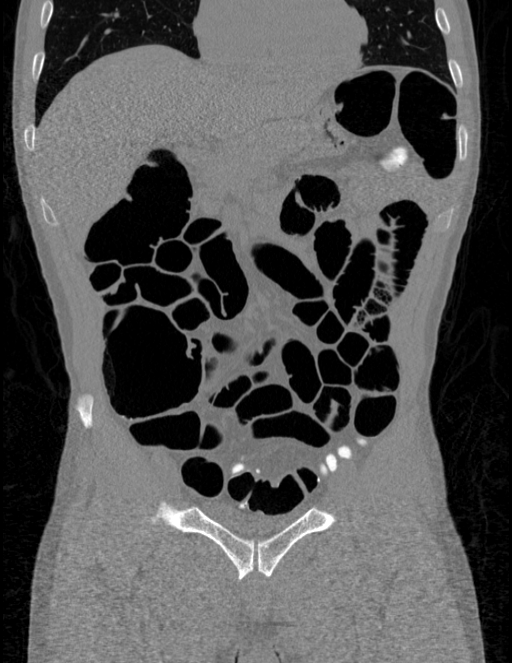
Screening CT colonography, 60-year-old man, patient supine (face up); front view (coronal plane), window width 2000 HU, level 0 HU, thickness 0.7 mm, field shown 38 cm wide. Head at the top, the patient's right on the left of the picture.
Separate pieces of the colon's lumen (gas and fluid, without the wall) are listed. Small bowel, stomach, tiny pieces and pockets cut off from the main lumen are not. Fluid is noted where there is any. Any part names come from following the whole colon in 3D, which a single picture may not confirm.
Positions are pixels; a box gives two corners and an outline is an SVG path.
Colon lumen: 12 pieces.
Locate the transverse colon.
On the patient's left, x1=335 y1=71 x2=394 y2=136, 3.5 cm wide.
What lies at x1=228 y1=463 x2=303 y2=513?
Sigmoid colon, 2.0 cm wide, about 10% fluid, tagged bright, near 550 HU, fluid at x1=231 y1=463 x2=256 y2=476.
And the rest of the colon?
Ascending colon near the hepatic flexure, on the patient's right, outline M154 151L169 152L186 171L191 188V196L186 199L187 221L176 236L164 239L160 235L155 245H148L153 250L148 262L90 260L85 244L92 226L121 200H133L128 186L135 171L143 165L159 166L152 157Z, 4.0 cm wide.
Cecum, on the patient's right, x1=103 y1=306 x2=200 y2=417, 6.1 cm wide.
Sigmoid colon, on the patient's right, x1=130 y1=412 x2=199 y2=449, 2.5 cm wide.
Sigmoid colon, on the patient's right, x1=182 y1=458 x2=222 y2=496, 2.2 cm wide.
Sigmoid colon, on the patient's right, x1=200 y1=426 x2=219 y2=448, 1.1 cm wide.
Sigmoid colon, on the patient's left, x1=297 y1=469 x2=316 y2=491, 1.0 cm wide.
Sigmoid colon, on the patient's left, x1=320 y1=454 x2=336 y2=473, 0.8 cm wide, filled with fluid, contrast-tagged, about 920 HU.
Sigmoid colon, on the patient's left, x1=338 y1=446 x2=351 y2=458, 0.8 cm wide, filled with fluid, contrast-tagged, about 920 HU.
Sigmoid colon, on the patient's left, x1=355 y1=395 x2=395 y2=435, 2.5 cm wide.
Descending colon running into the left colic (splenic) flexure, on the patient's left, x1=398 y1=72 x2=455 y2=177, 3.4 cm wide, gas, with bright residue at its wall.